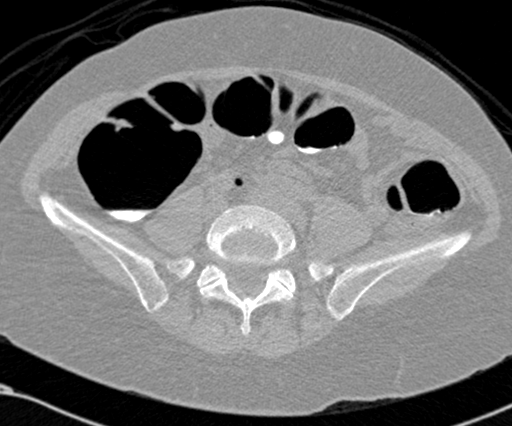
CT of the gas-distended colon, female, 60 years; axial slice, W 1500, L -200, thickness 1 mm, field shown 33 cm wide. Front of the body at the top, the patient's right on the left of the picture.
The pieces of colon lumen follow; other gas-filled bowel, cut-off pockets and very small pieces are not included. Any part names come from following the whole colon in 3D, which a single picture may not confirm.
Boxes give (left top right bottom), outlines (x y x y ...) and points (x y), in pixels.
Position: supine (lying on the back), as the fluid layers on the posterior side.
Level: about 2 cm below the iliac crests. 8 separate pieces of colon lumen.
1. Cecum near the ascending colon, on the patient's right: outline (136 99 142 99 168 119 174 132 194 132 201 151 182 181 150 214 123 218 95 199 80 171 78 156 83 141 98 125 111 124 116 133 122 128 133 128 126 118 109 114); 5.4 cm wide; fluid fills about 5%, tagged bright, near 1020 HU, up to 7 mm deep, fluid at (108 208 154 218).
2. Cecum, on the patient's right: outline (172 82 183 84 201 97 204 113 199 121 194 123 180 121 165 109 155 99 156 97 153 94 149 93 159 85); 2.0 cm wide; filled with gas.
3. Transverse colon, near the midline: (213 77 270 135); 3.2 cm wide; gas only.
4. Transverse colon, near the midline: (267 130 285 142); 0.8 cm wide; fluid-filled, almost no gas, tagged bright, near 700 HU.
5. Transverse colon, near the midline: (280 89 290 109); 0.6 cm wide; filled with gas.
6. Transverse colon, on the patient's left: (295 107 353 152); 2.2 cm wide; about 5% fluid, tagged (700 HU), up to 6 mm deep, fluid at (296 144 322 152).
7. Sigmoid-descending junction, on the patient's left: (387 186 401 208); 0.7 cm wide; filled with gas.
8. Sigmoid-descending junction, on the patient's left: (402 161 458 211); 2.9 cm wide; filled with gas.